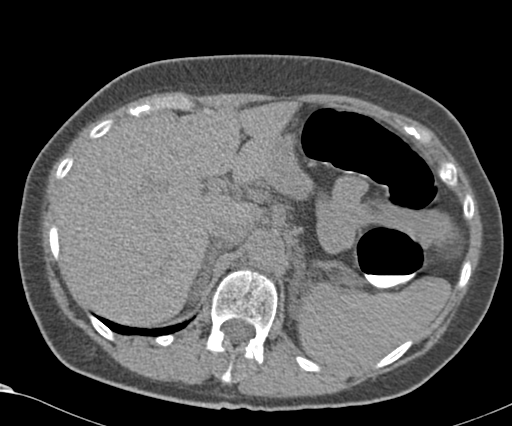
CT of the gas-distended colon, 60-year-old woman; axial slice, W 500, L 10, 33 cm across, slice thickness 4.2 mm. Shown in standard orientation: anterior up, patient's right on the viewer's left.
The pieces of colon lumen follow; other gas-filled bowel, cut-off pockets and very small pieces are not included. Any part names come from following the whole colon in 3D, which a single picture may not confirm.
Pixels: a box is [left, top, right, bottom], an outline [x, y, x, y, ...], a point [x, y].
Position: supine (face up), as the fluid layers on the back side.
Level: about 12 cm above the iliac crests. The open lumen of the colon shows in 2 places.
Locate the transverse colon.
On the patient's left, outline [323, 110, 362, 116, 399, 139, 428, 169, 432, 178, 430, 189, 435, 191, 432, 198, 419, 207, 400, 203, 393, 199, 388, 184, 369, 174, 310, 156, 304, 149, 303, 132, 311, 117], 3.5 cm wide, gas only.
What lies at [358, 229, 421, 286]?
Descending colon, 3.2 cm wide, about 20% fluid, tagged bright, near 840 HU, up to 10 mm deep, fluid at [365, 272, 412, 286].